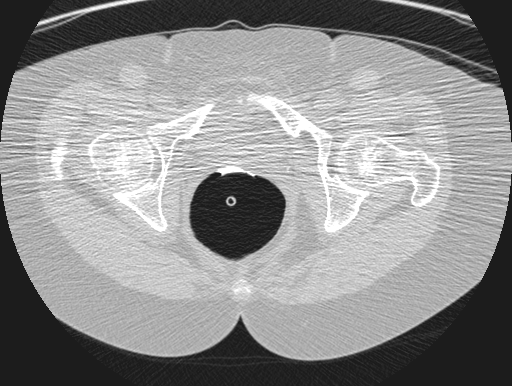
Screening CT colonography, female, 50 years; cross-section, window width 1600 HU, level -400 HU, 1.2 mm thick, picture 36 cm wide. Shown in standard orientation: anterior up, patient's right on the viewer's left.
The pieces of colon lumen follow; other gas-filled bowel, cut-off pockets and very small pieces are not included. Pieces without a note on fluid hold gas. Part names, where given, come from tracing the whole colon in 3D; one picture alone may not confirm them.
Pixels: a box is [left, top, right, bottom], an outline [x, y, x, y, ...], a point [x, y].
Patient prone (face down): fluid settles along the anterior wall.
The slice lies about 14 cm below the iliac crests. One piece of colon lumen.
1. Rectum, near the midline: [190, 167, 284, 258]; 6.0 cm wide; under 5% fluid, contrast-tagged, about 950 HU, up to 7 mm deep, fluid at [216, 167, 255, 176].